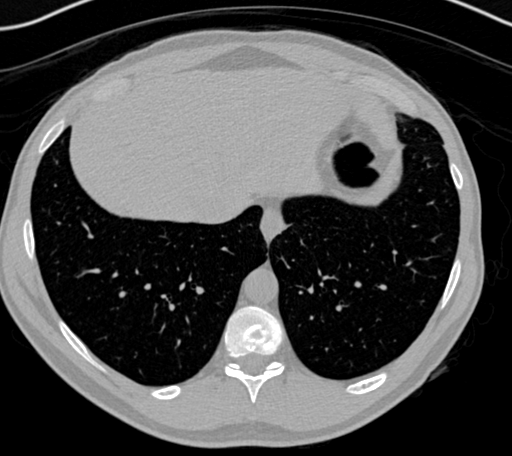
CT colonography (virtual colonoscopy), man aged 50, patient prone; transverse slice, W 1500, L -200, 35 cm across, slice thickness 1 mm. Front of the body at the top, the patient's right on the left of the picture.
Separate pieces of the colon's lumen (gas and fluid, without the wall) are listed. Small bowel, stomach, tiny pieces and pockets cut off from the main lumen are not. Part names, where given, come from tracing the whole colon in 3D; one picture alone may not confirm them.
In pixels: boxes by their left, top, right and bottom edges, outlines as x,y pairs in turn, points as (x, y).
The slice lies about 20 cm above the top of the iliac crests. Colon lumen: one piece.
1. Splenic flexure, on the patient's left: (l=334, t=143, r=377, b=186); 2.1 cm wide; no fluid.
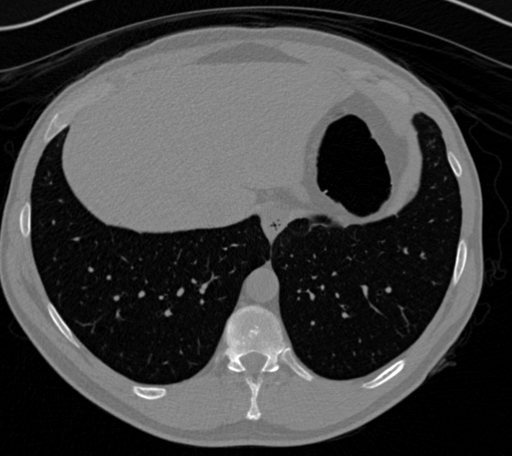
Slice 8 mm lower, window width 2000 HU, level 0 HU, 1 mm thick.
One piece of colon lumen.
1. Splenic flexure, on the patient's left: (l=317, t=115, r=390, b=215); 4.6 cm wide; no fluid.
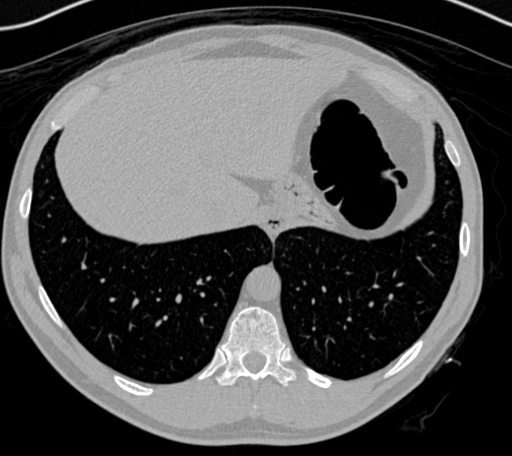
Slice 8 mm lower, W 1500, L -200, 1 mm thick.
The open lumen of the colon shows in 2 places.
1. Splenic flexure, on the patient's left: (l=310, t=100, r=395, b=228); 4.7 cm wide; no fluid.
2. Splenic flexure, on the patient's left: (l=394, t=171, r=406, b=187); 0.5 cm wide; gas-filled, no fluid.